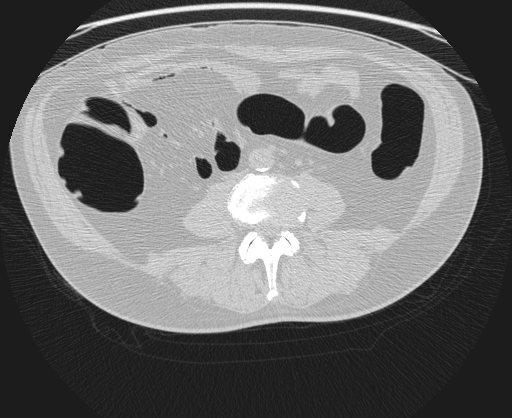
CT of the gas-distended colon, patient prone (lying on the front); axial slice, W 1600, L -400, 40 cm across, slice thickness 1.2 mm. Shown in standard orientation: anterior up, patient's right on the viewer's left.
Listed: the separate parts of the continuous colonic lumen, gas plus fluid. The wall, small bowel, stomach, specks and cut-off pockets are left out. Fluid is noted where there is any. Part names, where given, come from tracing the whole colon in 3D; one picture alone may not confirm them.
Positions are pixels; a box gives two corners and an outline is an SVG path.
Height: about 2 cm above the top of the iliac crests. Colon lumen: 4 pieces.
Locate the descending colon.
On the patient's left, x1=372 y1=84 x2=423 y2=178, 3.1 cm wide.
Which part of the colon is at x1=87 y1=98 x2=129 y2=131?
Cecum, 1.7 cm wide.
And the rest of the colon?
Cecum near the ascending colon, on the patient's right, x1=58 y1=124 x2=143 y2=211, 5.2 cm wide.
Sigmoid colon, near the midline, outline M260 94L277 96L296 106L303 114V132L315 117L323 118L332 127L335 123L333 112L340 106H349L364 123L363 135L350 149L334 152L307 141L302 135L288 138L274 133H256L241 122L238 109L245 99Z, 3.1 cm wide.